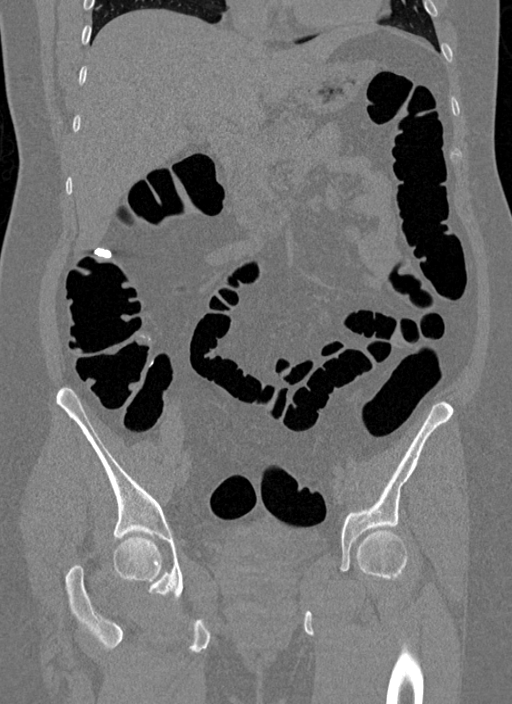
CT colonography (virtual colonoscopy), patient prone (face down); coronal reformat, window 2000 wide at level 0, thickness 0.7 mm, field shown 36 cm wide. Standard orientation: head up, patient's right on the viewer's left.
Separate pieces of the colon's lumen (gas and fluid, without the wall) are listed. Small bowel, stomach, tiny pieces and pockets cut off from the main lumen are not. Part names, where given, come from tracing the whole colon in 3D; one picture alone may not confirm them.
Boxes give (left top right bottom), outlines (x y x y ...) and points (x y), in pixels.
9 separate pieces of colon lumen.
| Part | Side | Place | Width | Content |
| --- | --- | --- | --- | --- |
| cecum | on the patient's right | (66 257 140 352) | 3.6 cm | gas-filled, no fluid |
| cecum | on the patient's right | outline (133 342 148 348 139 378 127 384 130 393 121 405 107 407 91 388 97 380 93 377 83 380 76 369 77 361 84 357 115 355) | 2.5 cm | gas only |
| hepatic flexure | on the patient's right | outline (156 169 157 171 158 169 167 169 182 208 180 212 165 215 153 223 134 211 128 197 134 185 144 181 156 203 161 206 162 201 159 194 147 178 148 174) | 1.7 cm | gas only |
| hepatic flexure | near the midline | outline (198 154 204 155 212 161 215 181 223 190 222 207 218 213 212 215 203 212 193 203 184 184 172 167 180 161) | 2.5 cm | filled with gas |
| sigmoid colon | near the midline | (211 475 255 519) | 2.7 cm | no fluid |
| sigmoid colon | on the patient's left | (262 470 325 526) | 2.5 cm | no fluid |
| sigmoid-descending junction | on the patient's left | outline (424 349 435 355 440 377 396 428 384 435 373 435 363 419 363 408 390 379 403 359) | 2.7 cm | no fluid |
| left colic (splenic) flexure | on the patient's left | (367 72 412 123) | 2.5 cm | gas-filled, no fluid |
| transverse colon near the left colic (splenic) flexure | on the patient's left | outline (418 86 429 91 434 107 419 110 414 116 435 111 441 125 445 180 438 184 445 188 447 216 439 223 446 226 443 234 454 235 459 241 465 271 463 291 455 299 441 295 424 274 420 264 427 257 414 254 416 246 407 240 397 199 398 187 404 181 394 171 397 160 392 150 396 136 404 131 399 125 409 114 409 102) | 3.4 cm | no fluid |